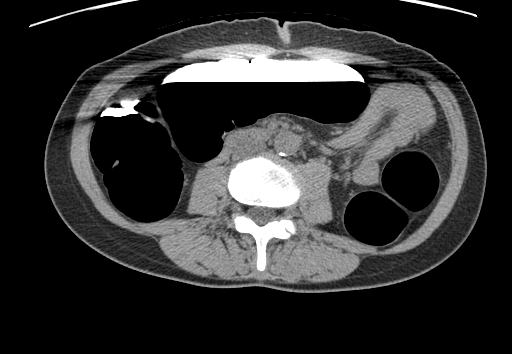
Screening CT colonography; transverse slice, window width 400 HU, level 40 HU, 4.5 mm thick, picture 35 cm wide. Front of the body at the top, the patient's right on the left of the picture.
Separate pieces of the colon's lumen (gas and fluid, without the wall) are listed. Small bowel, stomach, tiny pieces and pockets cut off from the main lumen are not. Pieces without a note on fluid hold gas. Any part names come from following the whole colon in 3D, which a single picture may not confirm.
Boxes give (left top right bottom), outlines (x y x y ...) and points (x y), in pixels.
Patient prone: fluid settles along the anterior wall.
Level: about 4 cm above the top of the iliac crests. The open lumen of the colon shows in 4 places.
1. Ascending colon, on the patient's right: (92 100 181 220); 4.0 cm wide; about 5% fluid, tagged bright, near 2120 HU, up to 13 mm deep, fluid at (101 100 137 118).
2. Transverse colon, across the midline: outline (258 57 304 62 307 67 317 62 348 66 362 78 367 99 353 117 339 121 320 121 281 110 239 125 230 117 232 127 221 131 217 153 204 160 188 157 176 141 160 100 165 78 194 63 250 61); 4.9 cm wide; 30% of it is fluid, tagged (880 HU), up to 20 mm deep, fluid at (163 57 362 85).
3. Descending colon, on the patient's left: (345 193 401 243); 3.2 cm wide.
4. Transverse colon, on the patient's left: (383 155 437 208); 3.2 cm wide.